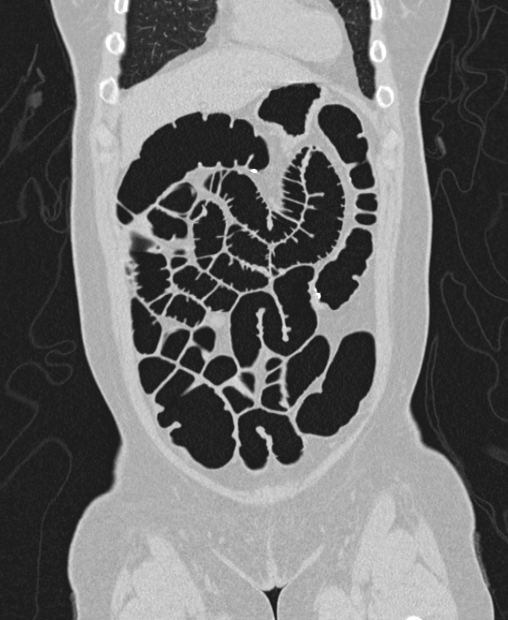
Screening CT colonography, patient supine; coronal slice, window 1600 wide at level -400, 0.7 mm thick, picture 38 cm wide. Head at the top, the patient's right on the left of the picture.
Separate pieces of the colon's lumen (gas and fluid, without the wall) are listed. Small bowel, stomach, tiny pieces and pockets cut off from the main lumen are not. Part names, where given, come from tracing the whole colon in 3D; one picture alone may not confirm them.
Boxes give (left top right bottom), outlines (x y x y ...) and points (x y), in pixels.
Colon lumen: 9 pieces.
1. Ascending colon, on the patient's right: (117 205 132 223); 0.8 cm wide; gas only.
2. Hepatic flexure running into the ascending colon, on the patient's right: outline (195 113 201 114 203 121 209 115 227 115 230 129 237 119 249 123 253 135 265 144 266 165 258 170 250 167 253 152 244 164 235 158 232 166 219 160 214 165 198 161 157 195 154 202 138 212 129 209 118 199 118 193 130 165 141 157 144 143 166 124 175 129 177 119); 3.8 cm wide; gas-filled, no fluid.
3. Upper cecum or lowest ascending colon, on the patient's right: outline (149 357 158 357 174 365 174 367 153 389 152 392 147 393 141 382 139 364 143 359); 2.0 cm wide; gas only.
4. Cecum, on the patient's right: outline (178 370 193 377 181 396 205 384 221 399 223 410 231 415 230 436 235 443 231 457 219 467 203 465 184 445 173 441 170 433 182 426 176 419 164 427 159 423 158 414 165 407 156 401 156 395); 3.7 cm wide; gas only.
5. Sigmoid colon, on the patient's left: outline (355 333 367 333 373 339 374 367 368 391 358 401 348 421 331 435 302 431 296 421 298 411 308 396 323 392 326 374 342 340); 3.4 cm wide; filled with gas.
6. Transverse colon, on the patient's left: outline (354 228 360 228 370 234 371 251 364 260 365 267 361 274 353 274 350 277 357 282 356 288 346 300 333 309 326 301 320 299 321 293 316 288 316 282 324 267 334 262 347 246 346 240); 2.6 cm wide; no fluid.
7. Left colic (splenic) flexure running into the transverse colon, on the patient's left: outline (327 105 348 108 359 121 361 131 356 137 363 137 366 142 365 159 362 162 367 162 370 167 373 178 371 186 365 188 354 186 350 172 359 163 345 162 320 127 318 116 322 108); 2.5 cm wide; filled with gas.
8. Transverse colon, on the patient's left: (356 193 376 210); 1.2 cm wide; gas only.
9. Transverse colon, on the patient's left: (356 215 375 224); 0.7 cm wide; no fluid.